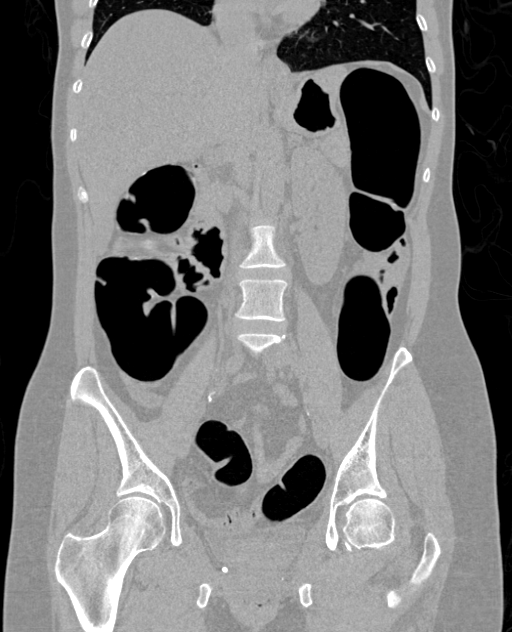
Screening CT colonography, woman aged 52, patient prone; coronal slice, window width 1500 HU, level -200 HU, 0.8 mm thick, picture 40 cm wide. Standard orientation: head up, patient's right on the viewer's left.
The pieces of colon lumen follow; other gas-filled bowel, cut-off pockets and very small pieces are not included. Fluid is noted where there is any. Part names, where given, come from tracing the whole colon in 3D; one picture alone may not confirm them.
Boxes give (left top right bottom), outlines (x y x y ...) and points (x y), in pixels.
The open lumen of the colon shows in 7 places.
| Part | Side | Place | Width |
| --- | --- | --- | --- |
| ascending colon | on the patient's right | outline (124 257 130 261 158 260 172 272 174 286 167 294 159 294 151 287 145 290 149 298 141 303 141 308 146 318 156 304 169 302 173 335 176 303 180 298 193 297 206 310 200 331 175 356 168 371 153 380 138 379 121 368 98 316 95 284 105 286 107 282 97 276 97 268 106 258) | 4.8 cm |
| hepatic flexure | on the patient's right | (117 165 194 233) | 4.4 cm |
| sigmoid colon | on the patient's right | outline (208 421 219 422 227 431 233 431 239 435 251 464 250 473 245 480 230 485 216 477 216 472 224 467 232 456 215 461 198 445 196 438 199 429) | 2.4 cm |
| sigmoid colon | on the patient's left | outline (308 455 316 457 323 466 324 479 320 490 309 503 291 515 280 520 271 519 263 511 265 496 277 484 285 491 283 476 301 458) | 2.9 cm |
| descending colon near the sigmoid colon | on the patient's left | (337 277 389 380) | 3.9 cm |
| descending colon running into the splenic flexure | on the patient's left | (340 69 419 207) | 5.5 cm |
| descending colon | on the patient's left | (350 193 404 250) | 3.7 cm |